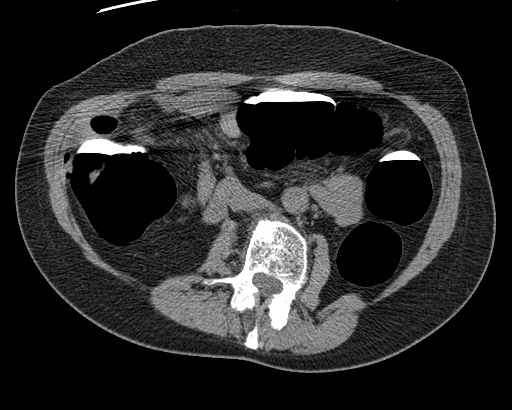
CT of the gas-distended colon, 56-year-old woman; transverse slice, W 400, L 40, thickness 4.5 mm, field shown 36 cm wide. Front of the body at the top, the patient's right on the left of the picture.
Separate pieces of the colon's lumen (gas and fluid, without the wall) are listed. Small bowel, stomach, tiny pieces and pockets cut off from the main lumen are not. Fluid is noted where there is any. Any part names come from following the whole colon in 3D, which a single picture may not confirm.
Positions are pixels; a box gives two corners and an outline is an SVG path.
The fluid lies against the front wall of the bowel, so the patient is prone.
Height: about 5 cm above the top of the iliac crests. The open lumen of the colon shows in 5 places.
Upper cecum or lowest ascending colon, on the patient's right, at outline M98 139L123 148L141 149L140 154L134 152L132 157L144 165H159L172 180V203L159 215L148 209L146 225L135 237L94 225L74 189V176L89 191L113 162L112 155L107 154L93 166H77L82 146Z: 4.2 cm wide, fluid fills about 10%, tagged bright, near 1640 HU, up to 13 mm deep, fluid at x1=80 y1=139 x2=141 y2=156. Transverse colon, near the midline, at x1=239 y1=92 x2=334 y2=168: 4.3 cm wide, 15% of it is fluid, tagged bright, near 1090 HU, up to 11 mm deep, fluid at x1=245 y1=92 x2=334 y2=107. Transverse colon, on the patient's left, at x1=333 y1=104 x2=381 y2=152: 2.2 cm wide. Descending colon, on the patient's left, at x1=338 y1=225 x2=400 y2=284: 3.9 cm wide. Transverse colon, on the patient's left, at x1=366 y1=151 x2=430 y2=223: 4.1 cm wide, 10% of it is fluid, contrast-tagged, about 1140 HU, up to 8 mm deep, fluid at x1=380 y1=151 x2=418 y2=162.
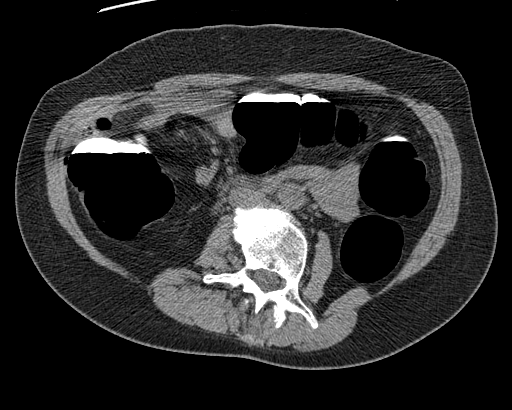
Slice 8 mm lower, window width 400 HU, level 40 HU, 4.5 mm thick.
Colon lumen: 6 pieces.
Upper cecum or lowest ascending colon, on the patient's right, at x1=69 y1=138 x2=172 y2=224: 4.5 cm wide, about 15% fluid, tagged (1540 HU), up to 13 mm deep, fluid at x1=73 y1=138 x2=149 y2=156. Transverse colon, near the midline, at x1=234 y1=94 x2=334 y2=172: 3.8 cm wide, 15% of it is fluid, tagged bright, near 1200 HU, up to 8 mm deep, fluid at x1=240 y1=94 x2=327 y2=105. Transverse colon, on the patient's left, at x1=339 y1=115 x2=355 y2=140: 1.1 cm wide. Descending colon, on the patient's left, at x1=342 y1=217 x2=401 y2=280: 3.9 cm wide. Transverse colon, on the patient's left, at x1=360 y1=138 x2=423 y2=214: 3.7 cm wide, under 5% fluid, contrast-tagged, about 440 HU, up to 4 mm deep, fluid at x1=385 y1=138 x2=404 y2=143. Transverse colon, on the patient's left, at x1=413 y1=188 x2=427 y2=211: 0.7 cm wide.
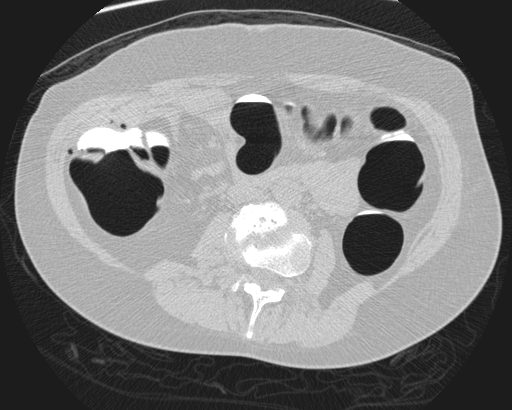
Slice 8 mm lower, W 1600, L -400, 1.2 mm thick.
Colon lumen: 7 pieces.
Upper cecum or lowest ascending colon, on the patient's right, at outline M99 127L128 131L124 150L139 170L157 178L163 187L153 214L129 234H114L96 222L71 176L70 164L74 160L95 165L109 154L102 147L91 150V146H80L81 137Z: 4.7 cm wide, fluid fills about 15%, contrast-tagged, about 1240 HU, up to 19 mm deep, fluid at x1=80 y1=127 x2=128 y2=153. Cecum, on the patient's right, at x1=134 y1=128 x2=147 y2=158: 0.7 cm wide, fluid fills about 65%, tagged bright, near 740 HU, up to 15 mm deep, fluid at x1=134 y1=128 x2=144 y2=149. Cecum, on the patient's right, at x1=147 y1=132 x2=168 y2=165: 1.3 cm wide, about 55% fluid, tagged (650 HU), up to 11 mm deep, fluid at x1=147 y1=132 x2=168 y2=147. Transverse colon, near the midline, at x1=231 y1=95 x2=280 y2=173: 2.9 cm wide, about 10% fluid, tagged bright, near 1710 HU, up to 6 mm deep, fluid at x1=237 y1=95 x2=269 y2=103. Descending colon, on the patient's left, at x1=343 y1=214 x2=402 y2=274: 4.0 cm wide, gas, with bright residue at its wall. Transverse colon, on the patient's left, at x1=358 y1=133 x2=423 y2=210: 3.9 cm wide, fluid fills about 5%, contrast-tagged, about 780 HU, up to 7 mm deep, fluid at x1=385 y1=133 x2=412 y2=142. Transverse colon, on the patient's left, at x1=371 y1=108 x2=404 y2=130: 1.5 cm wide.